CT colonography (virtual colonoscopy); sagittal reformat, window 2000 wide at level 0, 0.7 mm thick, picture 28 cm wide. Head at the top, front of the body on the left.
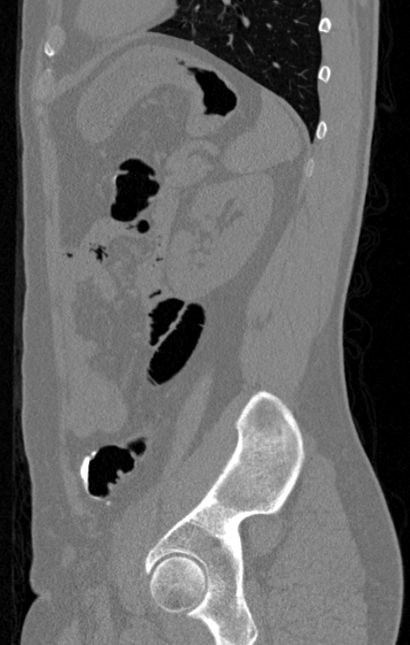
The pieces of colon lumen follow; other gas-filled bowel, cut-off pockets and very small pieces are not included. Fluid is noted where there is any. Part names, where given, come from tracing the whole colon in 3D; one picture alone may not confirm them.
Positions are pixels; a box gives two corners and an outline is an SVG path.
Patient prone (lying on the front): fluid settles along the front wall.
The plane lies 7 cm left of the midline. Colon lumen: 3 pieces.
Sigmoid colon near the descending colon at outline M107 446H116L121 450H127L133 460L132 467L126 472L121 468L116 469L115 482L108 481L106 483L107 492L103 496L102 493L101 495H94L89 489L85 488L80 469L86 456Z: 2.3 cm wide, 15% of it is fluid, tagged bright, near 1200 HU, fluid at x1=80 y1=452 x2=98 y2=489. Transverse colon at outline M129 160L140 161L150 168L153 173H148L147 177L158 186L155 193L149 194L146 198L147 205L139 211L138 209L132 219L119 220L112 215L111 209L116 203L118 194L117 177L129 173L128 169L120 168V166Z: 2.2 cm wide. Sigmoid-descending junction at x1=130 y1=441 x2=144 y2=453: 0.7 cm wide.